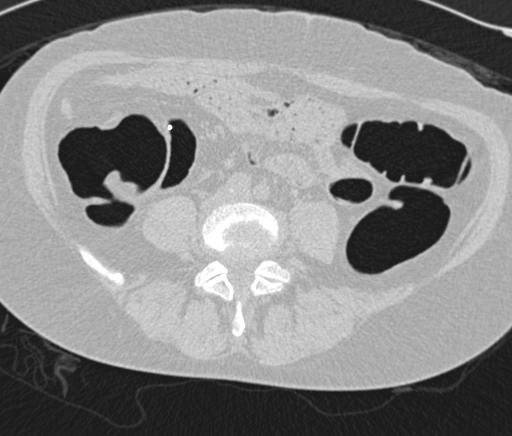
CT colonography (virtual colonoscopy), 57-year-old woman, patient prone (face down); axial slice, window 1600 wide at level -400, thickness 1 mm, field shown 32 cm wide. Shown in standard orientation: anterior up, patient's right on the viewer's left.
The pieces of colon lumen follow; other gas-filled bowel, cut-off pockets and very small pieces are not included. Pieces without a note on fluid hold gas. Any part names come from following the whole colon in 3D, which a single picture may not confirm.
Boxes give (left top right bottom), outlines (x y x y ...) and points (x y), in pixels.
Height: at the top of the iliac crests. The open lumen of the colon shows in 5 places.
1. Cecum, on the patient's right: (59 115 165 198); 3.5 cm wide.
2. Cecum-ascending junction, on the patient's right: (86 200 132 225); 1.4 cm wide.
3. Transverse colon, on the patient's left: (342 125 356 146); 0.7 cm wide.
4. Descending colon, on the patient's left: outline (400 186 438 196 449 211 446 225 440 236 417 254 382 271 358 270 347 256 351 234 375 210 402 208 402 200 390 198 390 193); 3.5 cm wide.
5. Transverse colon, on the patient's left: (354 121 465 186); 3.1 cm wide.